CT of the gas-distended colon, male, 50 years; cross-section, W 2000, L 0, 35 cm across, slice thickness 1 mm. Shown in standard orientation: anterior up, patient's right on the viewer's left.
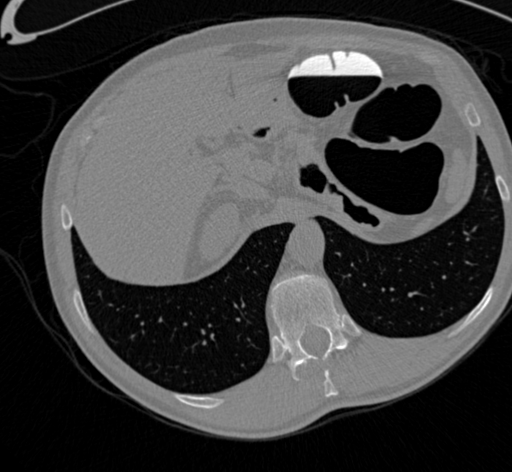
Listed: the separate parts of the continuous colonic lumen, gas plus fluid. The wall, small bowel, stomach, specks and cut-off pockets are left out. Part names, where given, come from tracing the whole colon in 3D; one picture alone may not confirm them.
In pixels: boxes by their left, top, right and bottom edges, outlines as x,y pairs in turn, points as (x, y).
Position: prone (face down), as the fluid layers on the anterior side.
Level: about 14 cm above the iliac crests. 3 separate pieces of colon lumen.
Transverse colon, near the midline, at (l=289, t=51, r=381, b=116): 3.5 cm wide, fluid fills about 45%, contrast-tagged, about 880 HU, up to 20 mm deep, fluid at (l=289, t=51, r=381, b=79). Splenic flexure, on the patient's left, at (l=325, t=139, r=443, b=213): 4.2 cm wide, gas-filled, no fluid. Transverse colon, on the patient's left, at (l=353, t=84, r=440, b=142): 3.5 cm wide, gas only.
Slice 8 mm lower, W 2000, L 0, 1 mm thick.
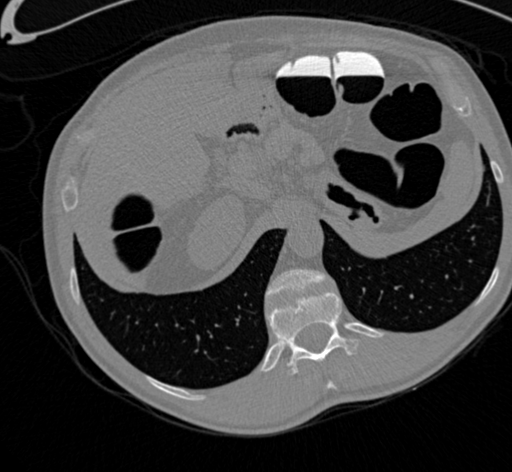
Colon lumen: 6 pieces.
Right colic (hepatic) flexure, on the patient's right, at (l=113, t=196, r=152, b=229): 2.0 cm wide, no fluid. Right colic (hepatic) flexure, on the patient's right, at (l=115, t=227, r=160, b=270): 2.4 cm wide, filled with gas. Transverse colon, near the midline, at (l=277, t=55, r=334, b=116): 3.3 cm wide, fluid fills about 35%, tagged bright, near 830 HU, up to 16 mm deep, fluid at (l=277, t=55, r=331, b=78). Splenic flexure, on the patient's left, at outline (416,144,434,146,442,156,443,165,434,194,414,207,394,205,357,187,342,175,334,156,344,149,381,157,389,164,396,178,395,187,399,189,405,168,396,155,403,148): 2.6 cm wide, gas only. Transverse colon, on the patient's left, at (l=336, t=51, r=383, b=102): 2.9 cm wide, 55% of it is fluid, tagged bright, near 900 HU, up to 19 mm deep, fluid at (l=336, t=51, r=383, b=78). Transverse colon, on the patient's left, at (l=371, t=84, r=441, b=140): 3.3 cm wide, gas-filled, no fluid.
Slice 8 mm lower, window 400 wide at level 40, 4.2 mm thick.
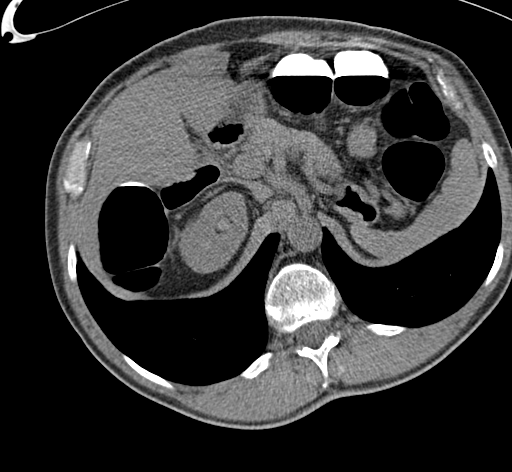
6 separate pieces of colon lumen.
Right colic (hepatic) flexure, on the patient's right, at (l=100, t=183, r=166, b=272): 4.5 cm wide, a little fluid, contrast-tagged, about 520 HU, up to 3 mm deep, fluid at (l=120, t=183, r=131, b=187) and (l=133, t=183, r=144, b=187). Ascending colon near the right colic (hepatic) flexure, on the patient's right, at outline (150,269,156,270,158,272,157,276,151,284,145,287,133,289,115,280,115,278,123,275): 1.1 cm wide, no fluid. Transverse colon, near the midline, at (l=273, t=54, r=332, b=112): 3.5 cm wide, fluid fills about 40%, tagged (840 HU), up to 18 mm deep, fluid at (l=274, t=54, r=332, b=79). Transverse colon, on the patient's left, at (l=334, t=51, r=386, b=104): 3.2 cm wide, fluid fills about 55%, contrast-tagged, about 900 HU, up to 21 mm deep, fluid at (l=334, t=51, r=386, b=80). Descending colon near the splenic flexure, on the patient's left, at (l=383, t=143, r=443, b=198): 3.4 cm wide, gas only. Transverse colon, on the patient's left, at (l=385, t=84, r=447, b=139): 2.3 cm wide, gas-filled, no fluid.